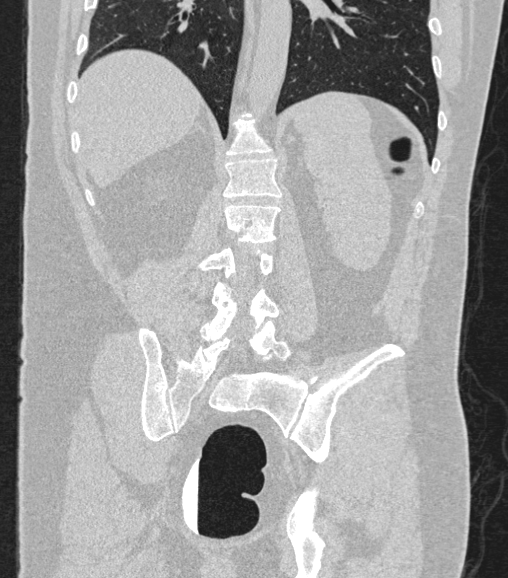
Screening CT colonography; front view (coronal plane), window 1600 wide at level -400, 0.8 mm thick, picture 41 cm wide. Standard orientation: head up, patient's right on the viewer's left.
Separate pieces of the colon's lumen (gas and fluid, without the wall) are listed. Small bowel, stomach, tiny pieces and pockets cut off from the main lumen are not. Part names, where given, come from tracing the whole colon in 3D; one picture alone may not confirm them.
Positions are pixels; a box gives two corners and an outline is an SVG path.
Position: in right lateral decubitus (on the right side), as the fluid layers on the right side.
2 separate pieces of colon lumen.
Rectum near the sigmoid colon, near the midline, at x1=183 y1=425 x2=265 y2=538: 4.9 cm wide, about 10% fluid, tagged bright, near 880 HU, up to 13 mm deep, fluid at x1=183 y1=465 x2=198 y2=530. Descending colon near the left colic (splenic) flexure, on the patient's left, at x1=390 y1=137 x2=410 y2=161: 1.6 cm wide, filled with gas.